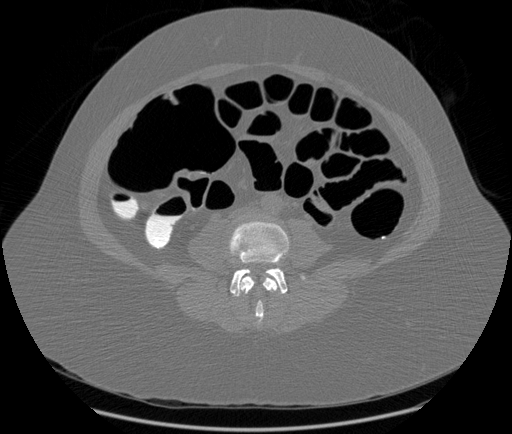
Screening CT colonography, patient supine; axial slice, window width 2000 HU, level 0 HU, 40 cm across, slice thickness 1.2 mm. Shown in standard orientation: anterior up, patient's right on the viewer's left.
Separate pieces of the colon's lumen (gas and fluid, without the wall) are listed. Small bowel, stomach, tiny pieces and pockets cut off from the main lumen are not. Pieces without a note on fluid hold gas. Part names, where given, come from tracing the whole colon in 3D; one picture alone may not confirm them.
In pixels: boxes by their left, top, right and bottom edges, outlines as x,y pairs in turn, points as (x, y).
Height: about 2 cm above the iliac crests. The open lumen of the colon shows in 2 places.
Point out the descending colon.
On the patient's left, (l=351, t=189, r=402, b=238), 3.1 cm wide.
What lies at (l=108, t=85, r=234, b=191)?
Cecum, 5.3 cm wide.